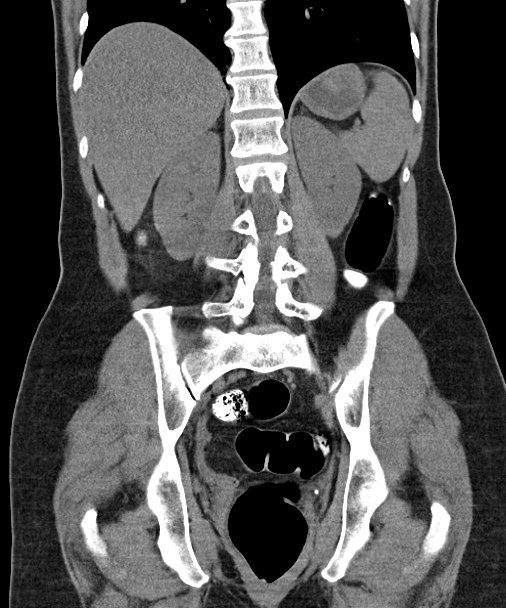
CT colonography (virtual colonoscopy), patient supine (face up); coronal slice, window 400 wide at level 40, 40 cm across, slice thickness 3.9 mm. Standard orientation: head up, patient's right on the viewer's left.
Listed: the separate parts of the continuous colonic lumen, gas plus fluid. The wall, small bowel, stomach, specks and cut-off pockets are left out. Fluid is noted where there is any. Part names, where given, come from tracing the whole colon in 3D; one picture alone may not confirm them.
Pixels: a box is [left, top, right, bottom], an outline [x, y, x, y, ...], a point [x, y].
Colon lumen: 6 pieces.
Sigmoid colon, near the midline, at [213, 402, 243, 420]: 1.2 cm wide, filled with fluid, contrast-tagged, about 570 HU. Rectum, near the midline, at [229, 489, 305, 580]: 5.2 cm wide. Sigmoid colon, near the midline, at [237, 429, 320, 475]: 2.2 cm wide. Sigmoid colon, near the midline, at [254, 381, 288, 417]: 2.4 cm wide. Descending colon, on the patient's left, at [346, 271, 364, 285]: 0.9 cm wide, filled with fluid, tagged (890 HU). Descending colon, on the patient's left, at [347, 199, 390, 268]: 2.8 cm wide.